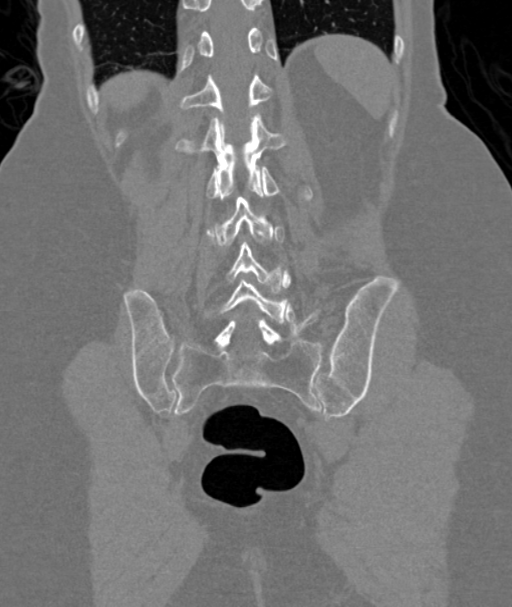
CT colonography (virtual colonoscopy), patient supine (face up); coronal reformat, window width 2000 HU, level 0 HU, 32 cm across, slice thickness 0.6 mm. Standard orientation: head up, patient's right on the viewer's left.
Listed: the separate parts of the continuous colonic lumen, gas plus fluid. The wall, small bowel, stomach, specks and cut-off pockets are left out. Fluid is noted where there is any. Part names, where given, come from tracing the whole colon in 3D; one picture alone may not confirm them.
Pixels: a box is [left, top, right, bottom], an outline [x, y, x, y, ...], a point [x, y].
Colon lumen: one piece.
Rectum near the sigmoid colon, near the midline, at [202, 406, 303, 506]: 3.0 cm wide.